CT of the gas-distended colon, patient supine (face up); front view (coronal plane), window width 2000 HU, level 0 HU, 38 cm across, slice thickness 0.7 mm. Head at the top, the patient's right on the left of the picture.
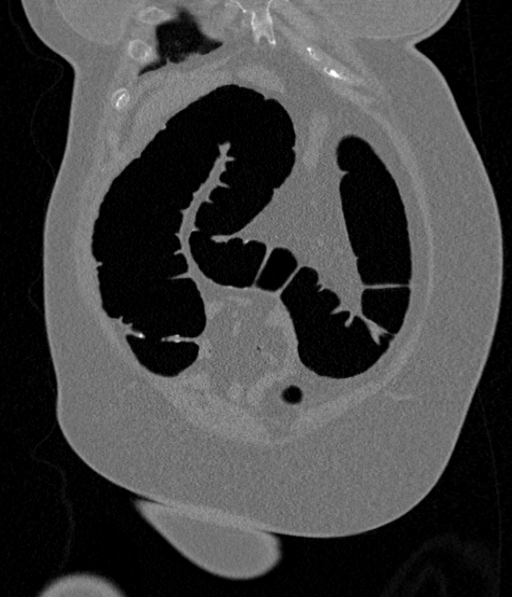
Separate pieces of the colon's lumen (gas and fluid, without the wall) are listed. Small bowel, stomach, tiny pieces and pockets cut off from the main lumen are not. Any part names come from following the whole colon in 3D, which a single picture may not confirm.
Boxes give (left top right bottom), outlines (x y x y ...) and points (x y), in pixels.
The open lumen of the colon shows in 6 places.
1. Colonic loop, across the midline: outline (226 85 279 103 292 125 293 163 269 201 239 230 210 236 216 244 239 238 243 245 265 246 249 286 224 285 202 271 189 243 199 229 202 203 214 202 210 195 218 186 230 188 220 176 236 158 227 155 228 140 217 143 219 154 207 177 188 206 178 210 181 221 173 234 180 247 172 253 182 254 187 267 169 278 194 282 204 327 195 336 160 338 198 347 191 363 165 375 147 368 127 340 128 335 145 338 143 332 103 307 97 268 103 262 92 246 95 222 113 181 167 122); 5.9 cm wide; gas-filled; some tagged residue lies along the wall.
2. Colonic loop, on the patient's left: outline (280 248 290 252 296 262 287 283 286 282 284 285 274 290 258 286 256 281 259 277 261 268 270 255 268 253); 2.1 cm wide; a trace of fluid.
3. Colonic loop, on the patient's left: outline (302 267 316 273 314 285 319 286 318 292 328 290 335 294 338 304 330 315 348 311 343 322 346 328 357 317 378 346 380 336 392 336 385 350 362 372 345 377 321 375 301 360 294 322 281 294); 4.0 cm wide; no fluid.
4. Colonic loop, on the patient's left: (283 387 300 402); 1.0 cm wide; gas-filled, no fluid.
5. Colonic loop, on the patient's left: (338 137 410 283); 4.4 cm wide; gas-filled, no fluid.
6. Colonic loop, on the patient's left: (362 287 409 333); 2.7 cm wide; gas-filled, no fluid.